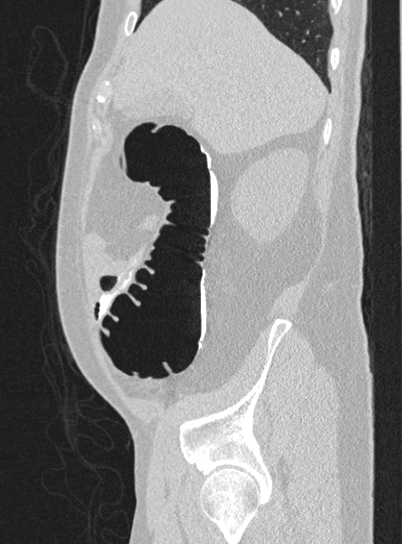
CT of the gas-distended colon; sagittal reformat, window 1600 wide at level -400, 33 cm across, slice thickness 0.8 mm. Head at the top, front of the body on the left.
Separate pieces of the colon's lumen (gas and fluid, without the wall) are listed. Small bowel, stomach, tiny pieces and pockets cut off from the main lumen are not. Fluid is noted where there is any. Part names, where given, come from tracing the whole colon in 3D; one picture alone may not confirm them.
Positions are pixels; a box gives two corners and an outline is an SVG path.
Position: supine (lying on the back), as the fluid layers on the back side.
The plane lies 10 cm right of the midline. The open lumen of the colon shows in one place.
Stretch from the right colic (hepatic) flexure to the cecum-ascending junction at outline M145 123L155 125L152 134L171 125L194 138L210 158L217 185L213 222L199 235L203 258L194 261L204 271L201 347L178 372L163 360L168 374L158 378L118 368L101 338V332L110 335L104 318L119 320L110 310L119 295L141 305L129 288L147 289L136 273H155L145 261L152 259L161 229L174 225L167 216L176 201L165 200L160 185L127 174L126 138Z: 5.9 cm wide, fluid fills about 5%, tagged (900 HU), fluid at x1=205 y1=153 x2=217 y2=224 and x1=198 y1=271 x2=205 y2=340.